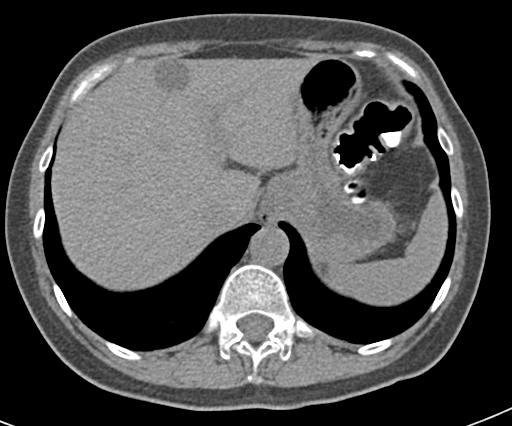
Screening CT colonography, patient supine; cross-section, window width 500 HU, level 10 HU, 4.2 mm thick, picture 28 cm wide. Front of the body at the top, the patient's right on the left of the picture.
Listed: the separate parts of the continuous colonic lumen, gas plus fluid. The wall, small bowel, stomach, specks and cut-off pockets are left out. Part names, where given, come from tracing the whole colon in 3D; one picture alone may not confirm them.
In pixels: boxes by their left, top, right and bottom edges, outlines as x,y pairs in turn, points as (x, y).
Level: about 15 cm above the top of the iliac crests. One piece of colon lumen.
1. Left colic (splenic) flexure, on the patient's left: outline (374,103,384,106,386,114,393,113,399,107,405,109,410,115,409,118,400,128,396,145,389,146,381,133,377,132,374,136,382,150,372,142,367,142,364,147,371,156,363,152,359,160,348,166,341,161,341,154,337,151,342,144,341,137,344,135,350,137,356,133,355,125,364,118,367,107); 1.4 cm wide; 10% of it is fluid, contrast-tagged, about 1270 HU, up to 10 mm deep, fluid at (l=381, t=129, r=400, b=146).